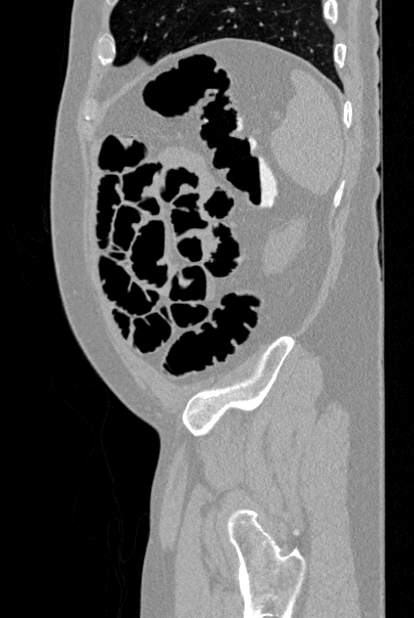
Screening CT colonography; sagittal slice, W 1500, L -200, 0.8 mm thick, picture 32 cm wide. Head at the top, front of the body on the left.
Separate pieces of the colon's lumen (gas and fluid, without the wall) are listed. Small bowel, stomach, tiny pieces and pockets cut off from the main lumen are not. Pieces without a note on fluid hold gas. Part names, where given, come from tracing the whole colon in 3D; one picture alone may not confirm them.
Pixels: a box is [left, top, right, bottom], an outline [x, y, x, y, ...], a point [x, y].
Patient supine (face up): fluid settles along the posterior wall.
The plane lies 12 cm left of the midline. 2 separate pieces of colon lumen.
1. Descending colon running into the splenic flexure: outline [202, 54, 215, 62, 215, 74, 221, 70, 228, 79, 222, 94, 227, 97, 223, 110, 231, 108, 241, 119, 242, 128, 232, 129, 228, 136, 246, 139, 249, 155, 262, 158, 274, 177, 276, 194, 271, 205, 253, 203, 247, 190, 227, 178, 229, 167, 214, 166, 217, 147, 210, 147, 201, 136, 202, 126, 209, 122, 205, 116, 201, 118, 205, 113, 203, 107, 216, 99, 219, 88, 206, 88, 203, 96, 187, 106, 187, 111, 173, 116, 162, 115, 145, 102, 143, 93, 149, 82, 177, 70, 179, 60]; 3.2 cm wide; about 10% fluid, tagged bright, near 420 HU, up to 16 mm deep, fluid at [234, 117, 242, 130] and [256, 157, 276, 205].
2. Descending colon near the sigmoid colon: outline [229, 294, 251, 296, 258, 301, 257, 305, 248, 306, 255, 313, 254, 325, 242, 322, 248, 332, 246, 338, 241, 343, 231, 338, 232, 352, 228, 352, 223, 360, 218, 360, 214, 354, 212, 363, 205, 364, 201, 369, 191, 369, 177, 375, 169, 371, 164, 364, 169, 364, 166, 358, 173, 345, 185, 333, 201, 334, 205, 329, 201, 327, 204, 323, 216, 328, 218, 324, 213, 319, 213, 313, 226, 307, 222, 299]; 2.8 cm wide.